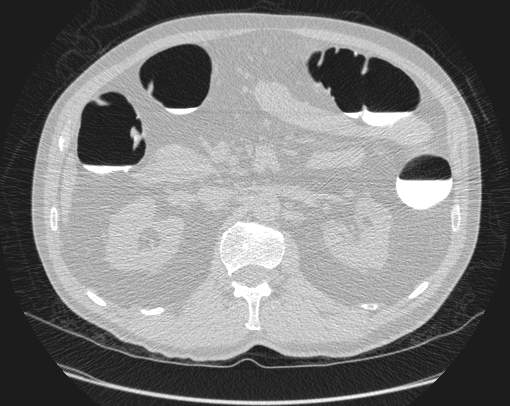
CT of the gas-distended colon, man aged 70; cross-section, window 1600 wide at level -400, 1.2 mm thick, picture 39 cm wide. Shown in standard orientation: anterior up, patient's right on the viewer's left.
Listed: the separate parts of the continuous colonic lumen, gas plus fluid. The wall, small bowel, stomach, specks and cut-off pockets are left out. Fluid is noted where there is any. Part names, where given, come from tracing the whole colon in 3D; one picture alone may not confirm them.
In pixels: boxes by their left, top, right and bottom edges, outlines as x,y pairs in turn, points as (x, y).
Patient supine (lying on the back): fluid settles along the posterior wall.
Height: about 10 cm above the top of the iliac crests. Colon lumen: 4 pieces.
1. Ascending colon, on the patient's right: (l=77, t=92, r=144, b=172); 4.1 cm wide; fluid fills about 10%, tagged bright, near 830 HU, up to 7 mm deep, fluid at (l=84, t=164, r=132, b=172).
2. Transverse colon near the right colic (hepatic) flexure, on the patient's right: (l=140, t=44, r=210, b=113); 4.4 cm wide; fluid fills about 5%, tagged (1000 HU), up to 5 mm deep, fluid at (l=167, t=107, r=195, b=113).
3. Transverse colon, on the patient's left: outline (331,48,335,54,347,49,354,57,363,56,361,75,369,70,371,58,402,71,418,91,418,102,412,112,384,125,346,115,331,94,331,87,316,80,309,69,315,53,319,52,316,66,320,67,325,52); 4.4 cm wide; fluid fills about 15%, contrast-tagged, about 1010 HU, up to 14 mm deep, fluid at (l=345, t=108, r=412, b=125).
4. Descending colon, on the patient's left: (l=399, t=156, r=450, b=209); 3.3 cm wide; 65% of it is fluid, tagged (1150 HU), up to 25 mm deep, fluid at (l=399, t=177, r=450, b=209).